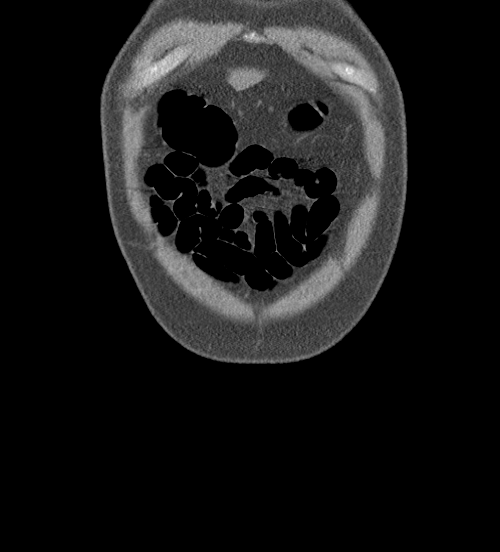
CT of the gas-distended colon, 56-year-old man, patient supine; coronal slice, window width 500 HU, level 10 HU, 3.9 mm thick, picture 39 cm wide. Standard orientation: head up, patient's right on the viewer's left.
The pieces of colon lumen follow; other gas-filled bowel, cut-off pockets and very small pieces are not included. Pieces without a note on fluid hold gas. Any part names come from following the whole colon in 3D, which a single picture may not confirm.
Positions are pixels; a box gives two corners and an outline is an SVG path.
2 separate pieces of colon lumen.
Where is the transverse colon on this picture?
On the patient's right, x1=161 y1=92 x2=235 y2=163, 3.8 cm wide; on the patient's left, x1=294 y1=107 x2=320 y2=124, 1.3 cm wide.